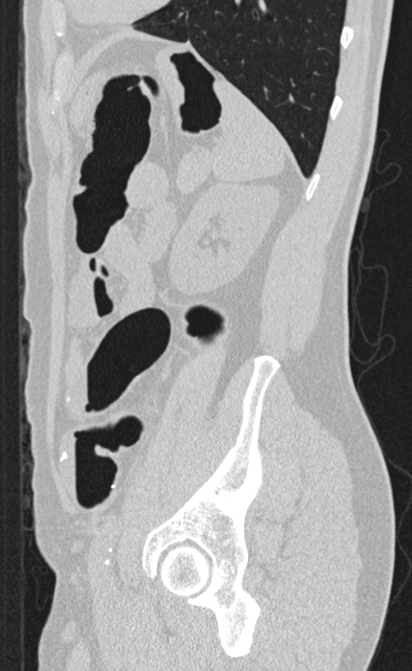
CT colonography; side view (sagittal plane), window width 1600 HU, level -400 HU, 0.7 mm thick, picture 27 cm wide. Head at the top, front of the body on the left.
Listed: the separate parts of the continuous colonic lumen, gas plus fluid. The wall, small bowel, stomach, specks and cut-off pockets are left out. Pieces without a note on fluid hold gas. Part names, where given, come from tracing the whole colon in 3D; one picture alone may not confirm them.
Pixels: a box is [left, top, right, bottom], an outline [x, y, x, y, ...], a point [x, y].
Patient prone: fluid settles along the front wall.
The plane lies 7 cm left of the midline. The open lumen of the colon shows in 5 places.
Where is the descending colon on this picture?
[186, 307, 221, 336], 1.8 cm wide.
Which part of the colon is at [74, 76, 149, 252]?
Left colic (splenic) flexure running into the transverse colon, 3.6 cm wide.
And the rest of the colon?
Sigmoid colon near the descending colon, outline [127, 417, 137, 419, 141, 426, 132, 444, 120, 444, 116, 450, 99, 444, 93, 446, 97, 457, 112, 460, 116, 467, 106, 497, 91, 506, 70, 501, 58, 484, 53, 465, 62, 436, 70, 430, 112, 429], 3.3 cm wide, fluid fills about 30%, not tagged, about 40 HU, up to 17 mm deep, fluid at [53, 430, 78, 503].
Sigmoid colon, outline [147, 308, 156, 308, 168, 320, 164, 350, 106, 406, 72, 411, 65, 400, 65, 377, 87, 373, 90, 361, 113, 326], 3.5 cm wide, fluid fills about 15%, untagged (30 HU), up to 17 mm deep, fluid at [65, 373, 89, 412].
Left colic (splenic) flexure, [144, 76, 156, 93], 0.5 cm wide.